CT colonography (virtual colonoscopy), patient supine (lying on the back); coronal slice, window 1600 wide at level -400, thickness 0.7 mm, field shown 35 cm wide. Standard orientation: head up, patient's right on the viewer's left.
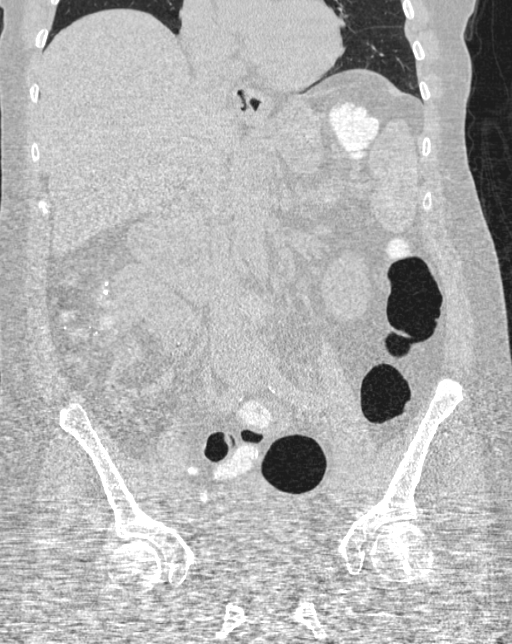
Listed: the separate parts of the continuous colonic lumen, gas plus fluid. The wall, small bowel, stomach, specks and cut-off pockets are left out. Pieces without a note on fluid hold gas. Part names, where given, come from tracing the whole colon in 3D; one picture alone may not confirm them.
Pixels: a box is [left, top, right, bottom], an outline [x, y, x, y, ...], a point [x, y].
5 separate pieces of colon lumen.
Loop of colon, on the patient's right, at [54, 276, 120, 358]: 2.3 cm wide, both gas and fluid. Loop of colon, on the patient's left, at [262, 436, 325, 493]: 3.9 cm wide. Loop of colon, on the patient's left, at outline [344, 103, 364, 108, 367, 116, 375, 118, 378, 123, 376, 135, 371, 139, 366, 150, 369, 152, 361, 159, 361, 162, 355, 163, 348, 157, 349, 152, 344, 150, 338, 142, 337, 132, 334, 134, 324, 130, 328, 124, 331, 109, 335, 105]: 2.5 cm wide, fluid-filled, almost no gas, tagged bright, near 350 HU. Loop of colon, on the patient's left, at [361, 364, 409, 422]: 3.1 cm wide. Loop of colon, on the patient's left, at [386, 258, 441, 355]: 3.5 cm wide.